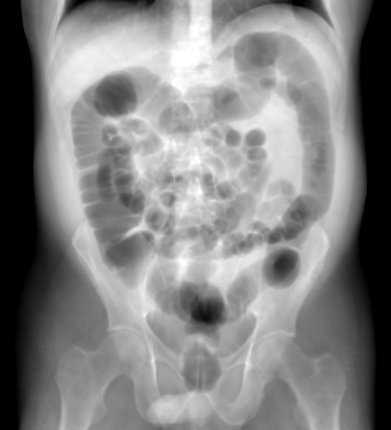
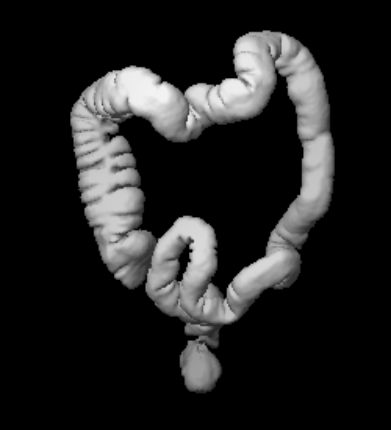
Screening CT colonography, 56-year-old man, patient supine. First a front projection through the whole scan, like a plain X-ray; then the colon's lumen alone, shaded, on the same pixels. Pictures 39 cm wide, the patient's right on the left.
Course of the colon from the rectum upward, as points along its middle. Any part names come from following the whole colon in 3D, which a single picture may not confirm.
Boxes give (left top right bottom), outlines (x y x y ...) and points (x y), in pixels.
Rectum: (209 383) -> (194 353) -> (205 324) -> (209 316).
Rectosigmoid region: (209 316) -> (204 307) -> (171 301).
Sigmoid colon: (171 301) -> (158 278) -> (171 246) -> (200 234) -> (200 271) -> (190 302) -> (221 312) -> (241 295) -> (262 272) -> (288 265) -> (278 276).
Sigmoid-descending junction: (278 276) -> (279 255) -> (294 225) -> (303 213).
Descending colon: (303 213) -> (318 186) -> (318 148) -> (313 110) -> (304 74) -> (299 65).
Left colic (splenic) flexure: (299 65) -> (270 45) -> (251 56).
Transverse colon: (251 56) -> (257 89) -> (228 106) -> (201 113) -> (174 127) -> (157 103) -> (126 95) -> (116 96).
Right colic (hepatic) flexure: (116 96) -> (112 97) -> (91 119).
Ascending colon: (91 119) -> (99 156) -> (105 185).
Cecum-ascending junction: (105 185) -> (113 223).
Cecum: (113 223) -> (126 254) -> (131 257).
Length along the centre, lowest rectum to cecum: 142 cm. Lumen volume: 1,380 mL gas, 40 mL fluid. The lumen is widest in the cecum-ascending junction (4.5 cm). Above the iliac crests, the splenic flexure rises 17 cm and the hepatic flexure 11 cm.